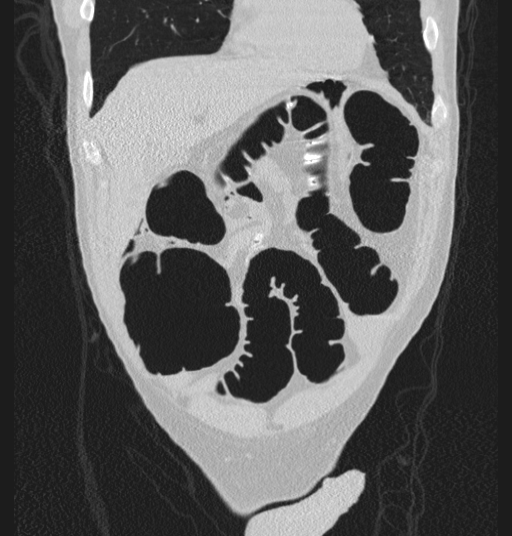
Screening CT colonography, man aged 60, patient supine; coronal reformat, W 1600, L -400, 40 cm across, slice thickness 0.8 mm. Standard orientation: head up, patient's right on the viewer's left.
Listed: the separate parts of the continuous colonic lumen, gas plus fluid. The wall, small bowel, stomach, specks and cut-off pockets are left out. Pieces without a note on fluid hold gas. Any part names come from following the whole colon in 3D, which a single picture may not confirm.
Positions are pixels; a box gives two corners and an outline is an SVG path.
Colon lumen: 7 pieces.
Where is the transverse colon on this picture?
On the patient's right, x1=146 y1=171 x2=224 y2=244, 4.3 cm wide; near the midline, outline M297 96L312 100L324 111L325 119L320 121L322 123L318 121L302 130L296 128L292 121V110L298 101L295 97L292 103L283 106L287 121L280 115L275 117L282 126L280 140L271 139L270 146L261 140L260 145L264 152L257 158L241 149L240 152L248 163L243 165L247 175L244 179L234 180L222 169L229 152L261 115L278 107L285 99Z, 2.0 cm wide, a trace of fluid; on the patient's left, outline M321 189L327 198L325 214L333 215L358 236L359 242L353 248L368 247L375 251L378 262L369 275L374 276L383 265L389 270L388 279L396 282L394 297L379 313L358 314L350 309L349 302L341 297L318 261L321 250L313 245L311 236L319 229L307 231L298 223L299 202Z, 3.4 cm wide; on the patient's left, x1=306 y1=124 x2=327 y2=138, 0.8 cm wide, almost all gas; left colic (splenic) flexure running into the transverse colon, on the patient's left, x1=344 y1=91 x2=418 y2=232, 3.9 cm wide.
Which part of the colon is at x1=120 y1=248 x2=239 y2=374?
Cecum, 7.4 cm wide.
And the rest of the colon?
Sigmoid colon, near the midline, outline M271 248L307 260L330 290L343 332L327 343L340 344L343 359L318 382L300 371L292 347L293 336L303 331L294 327L299 295L286 296V284L276 286L273 275L267 296L288 308L284 345L292 373L275 395L256 402L234 396L225 374L238 381L240 357H253L244 347L251 342L247 324L254 318L245 313L243 286L250 261Z, 3.3 cm wide.